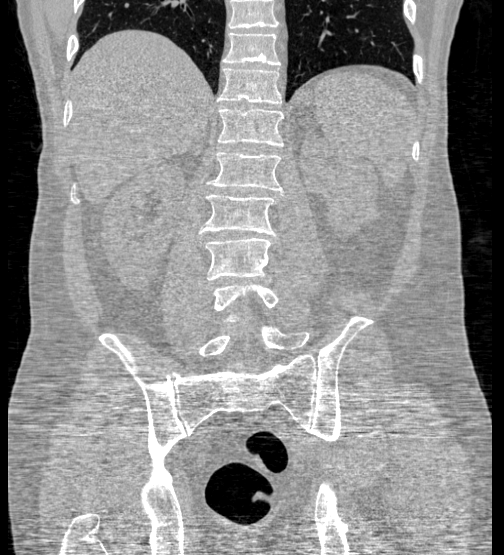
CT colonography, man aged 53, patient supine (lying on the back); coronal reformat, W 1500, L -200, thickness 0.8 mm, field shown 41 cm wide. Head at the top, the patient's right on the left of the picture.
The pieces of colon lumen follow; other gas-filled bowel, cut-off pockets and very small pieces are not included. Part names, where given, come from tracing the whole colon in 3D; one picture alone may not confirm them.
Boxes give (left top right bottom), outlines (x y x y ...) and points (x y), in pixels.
Colon lumen: 2 pieces.
1. Rectum, near the midline: (205 463 271 523); 3.7 cm wide; gas-filled; some tagged residue lies along the wall.
2. Colonic loop, near the midline: outline (260 432 266 432 272 435 254 436 256 438 278 439 284 447 287 459 284 468 280 471 275 472 268 468 260 455 250 451 247 447 248 439 254 434); 2.0 cm wide; gas only.